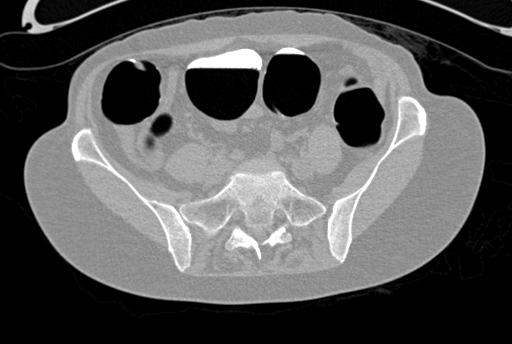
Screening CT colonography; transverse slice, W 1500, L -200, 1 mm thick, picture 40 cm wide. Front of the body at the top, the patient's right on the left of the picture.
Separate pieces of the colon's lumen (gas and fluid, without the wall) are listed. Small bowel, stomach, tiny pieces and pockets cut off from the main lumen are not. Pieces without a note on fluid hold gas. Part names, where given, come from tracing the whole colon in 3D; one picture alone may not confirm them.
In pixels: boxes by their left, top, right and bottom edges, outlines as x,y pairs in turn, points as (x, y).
Position: prone, as the fluid layers on the front side.
The slice lies about 4 cm below the iliac crests. 5 separate pieces of colon lumen.
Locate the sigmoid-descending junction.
On the patient's left, (l=334, t=88, r=383, b=146), 3.5 cm wide.
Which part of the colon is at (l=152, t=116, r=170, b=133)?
Ascending colon, 1.1 cm wide.
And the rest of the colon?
Transverse colon, on the patient's right, (l=102, t=62, r=159, b=123), 4.2 cm wide.
Cecum, on the patient's right, (l=186, t=49, r=259, b=119), 5.0 cm wide, fluid fills about 25%, tagged (860 HU), up to 17 mm deep, fluid at (l=189, t=49, r=259, b=70).
Transverse colon, on the patient's left, (l=263, t=48, r=319, b=115), 4.2 cm wide, about 5% fluid, contrast-tagged, about 1000 HU, up to 6 mm deep, fluid at (l=276, t=48, r=304, b=55).